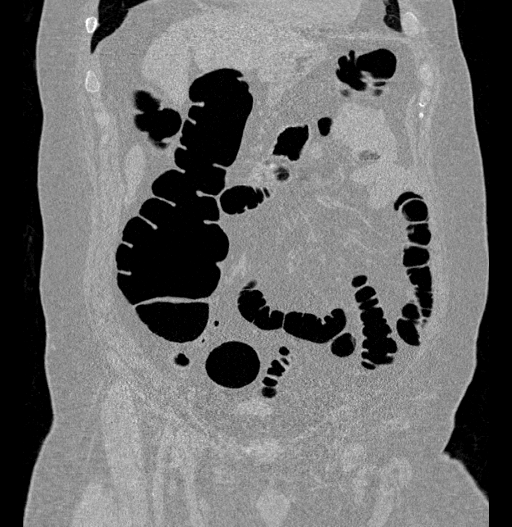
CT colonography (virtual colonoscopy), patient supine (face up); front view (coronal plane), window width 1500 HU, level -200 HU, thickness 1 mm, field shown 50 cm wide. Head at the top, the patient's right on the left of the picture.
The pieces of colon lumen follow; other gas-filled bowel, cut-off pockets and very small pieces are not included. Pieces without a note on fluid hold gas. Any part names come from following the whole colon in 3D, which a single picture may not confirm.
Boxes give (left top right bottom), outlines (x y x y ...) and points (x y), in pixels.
Colon lumen: 12 pieces.
Loop of colon, on the patient's right, at outline (222 69 240 73 235 78 247 84 252 101 233 161 211 164 224 170 223 187 216 194 195 190 200 198 213 198 218 210 217 219 203 223 218 225 227 238 224 258 214 263 216 286 205 297 166 295 133 304 118 285 118 273 132 274 117 266 119 246 134 245 123 240 123 231 137 216 158 228 140 214 149 199 176 206 155 195 152 185 169 170 185 173 175 152 188 149 180 139 185 121 197 122 188 115 190 108 205 105 192 101 190 87): 7.2 cm wide. Loop of colon, on the patient's right, at outline (141 91 158 102 156 103 158 111 171 109 178 113 180 124 175 133 162 138 160 141 156 141 147 130 141 130 138 127 136 116 143 114 145 111 136 105 136 99 138 98 136 94): 2.7 cm wide. Loop of colon, on the patient's right, at (136 302 208 342): 3.7 cm wide. Loop of colon, near the midline, at (206 342 259 387): 4.4 cm wide. Loop of colon, near the midline, at (263 377 276 385): 0.7 cm wide. Loop of colon, near the midline, at (263 388 274 397): 0.8 cm wide. Loop of colon, near the midline, at outline (274 360 277 361 284 370 281 371 279 375 268 373 268 369 273 367 271 364): 0.9 cm wide. Loop of colon, on the patient's left, at (279 347 288 354): 0.7 cm wide. Loop of colon, on the patient's left, at outline (379 49 391 52 395 58 394 70 391 76 386 78 374 77 370 71 361 69 359 71 361 75 359 79 364 83 361 89 353 88 338 77 336 72 341 68 338 62 341 57 345 57 349 61 351 59 349 54 352 51 355 65 360 56): 2.7 cm wide. Loop of colon, on the patient's left, at (352 275 366 286): 0.9 cm wide. Loop of colon, on the patient's left, at outline (365 287 373 289 374 294 368 299 376 298 377 302 372 306 381 309 381 317 390 330 385 337 391 338 395 343 395 351 387 351 385 354 386 357 392 358 388 362 375 363 362 356 362 352 367 353 369 351 368 348 363 347 364 340 368 338 363 333 365 325 361 319 361 314 365 310 359 307 362 302 357 301 355 294): 2.2 cm wide. Loop of colon, on the patient's left, at (362 362 374 369): 0.5 cm wide.